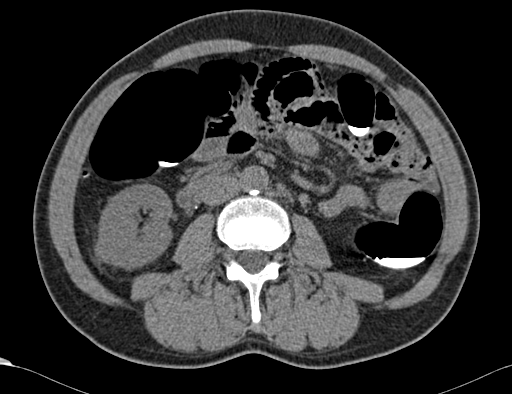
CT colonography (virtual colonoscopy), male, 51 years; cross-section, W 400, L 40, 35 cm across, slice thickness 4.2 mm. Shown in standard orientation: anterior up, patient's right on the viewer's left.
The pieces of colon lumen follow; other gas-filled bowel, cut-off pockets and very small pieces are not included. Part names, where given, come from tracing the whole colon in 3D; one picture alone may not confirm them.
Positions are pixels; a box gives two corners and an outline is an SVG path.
Position: supine (face up), as the fluid layers on the posterior side.
Height: about 3 cm above the iliac crests. The open lumen of the colon shows in 5 places.
Ascending colon, on the patient's right, at x1=92 y1=72 x2=204 y2=177: 5.1 cm wide, under 5% fluid, tagged bright, near 860 HU, up to 6 mm deep, fluid at x1=159 y1=158 x2=176 y2=166. Transverse colon, near the midline, at x1=206 y1=76 x2=234 y2=112: 1.5 cm wide, no fluid. Transverse colon, near the midline, at x1=207 y1=64 x2=232 y2=74: 0.5 cm wide, no fluid. Transverse colon, on the patient's left, at x1=340 y1=77 x2=372 y2=126: 2.2 cm wide, gas-filled; some tagged residue lies along the wall. Descending colon, on the patient's left, at outline M417 194L427 195L436 203L440 220L437 239L417 263L407 266L381 263L366 251L362 244L363 233L379 223L399 226L407 201Z: 2.8 cm wide, 10% of it is fluid, contrast-tagged, about 1000 HU, up to 7 mm deep, fluid at x1=376 y1=256 x2=423 y2=266.
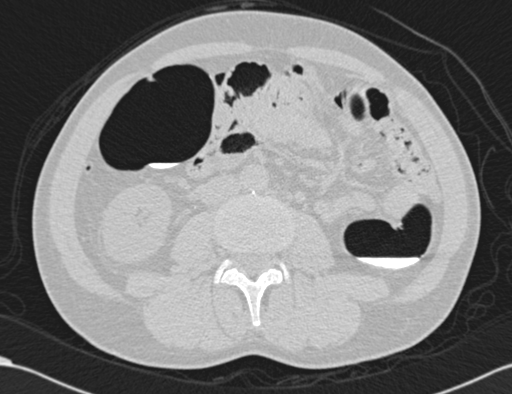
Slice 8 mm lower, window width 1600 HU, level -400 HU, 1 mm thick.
The open lumen of the colon shows in 3 places.
Ascending colon, on the patient's right, at x1=100 y1=65 x2=213 y2=169: 5.8 cm wide, a little fluid, tagged bright, near 1020 HU, up to 4 mm deep, fluid at x1=150 y1=162 x2=177 y2=167. Descending colon, on the patient's left, at x1=345 y1=205 x2=430 y2=267: 3.0 cm wide, about 15% fluid, tagged (940 HU), up to 8 mm deep, fluid at x1=356 y1=256 x2=418 y2=267. Transverse colon, on the patient's left, at x1=352 y1=98 x2=362 y2=116: 0.7 cm wide, gas only.
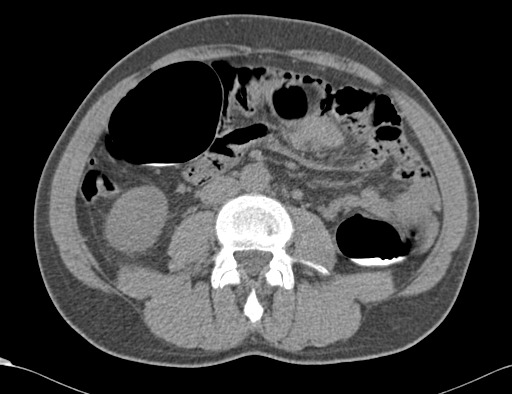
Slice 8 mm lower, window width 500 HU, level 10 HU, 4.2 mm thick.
3 separate pieces of colon lumen.
Ascending colon, on the patient's right, at x1=110 y1=62 x2=220 y2=166: 6.1 cm wide, a little fluid, tagged bright, near 210 HU, up to 3 mm deep, fluid at x1=150 y1=162 x2=172 y2=166. Sigmoid colon, on the patient's left, at x1=275 y1=89 x2=304 y2=115: 1.6 cm wide, no fluid. Descending colon, on the patient's left, at x1=338 y1=216 x2=402 y2=264: 2.9 cm wide, fluid fills about 15%, tagged (720 HU), up to 6 mm deep, fluid at x1=350 y1=256 x2=400 y2=264.